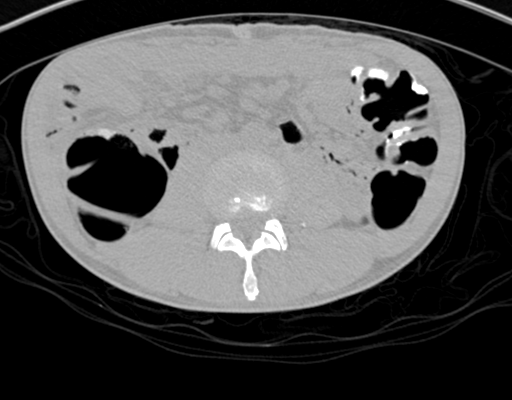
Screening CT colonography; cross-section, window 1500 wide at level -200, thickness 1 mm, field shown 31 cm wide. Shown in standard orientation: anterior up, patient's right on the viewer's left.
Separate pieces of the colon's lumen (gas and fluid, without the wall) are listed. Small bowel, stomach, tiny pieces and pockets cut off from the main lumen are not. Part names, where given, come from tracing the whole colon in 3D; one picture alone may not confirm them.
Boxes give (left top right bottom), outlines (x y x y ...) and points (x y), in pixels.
The fluid lies against the anterior wall of the bowel, so the patient is prone (lying on the front).
Level: about 3 cm above the iliac crests. 5 separate pieces of colon lumen.
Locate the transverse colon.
On the patient's left, outline (373 69 385 73 385 79 382 81 388 89 395 83 400 73 405 71 410 78 411 90 415 83 425 88 426 102 407 110 403 118 392 119 382 130 376 129 373 125 380 118 374 116 369 120 362 114 365 105 381 98 376 91 367 95 365 93 364 83 368 79 368 73), 1.8 cm wide, about 15% fluid, tagged bright, near 730 HU, up to 7 mm deep, fluid at (368 69 385 80) and (412 83 427 94); on the patient's left, (397 123 436 164), 1.7 cm wide, 30% of it is fluid, up to 12 mm deep, fluid at (403 123 424 142).
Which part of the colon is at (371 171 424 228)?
Descending colon, 2.6 cm wide, gas only.
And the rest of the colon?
Ascending colon near the cecum, on the patient's right, (67 136 166 216), 3.8 cm wide, filled with gas.
Ascending colon, on the patient's right, outline (80 214 90 215 120 224 122 225 124 232 119 237 111 240 97 238 85 228), 1.2 cm wide, gas-filled, no fluid.
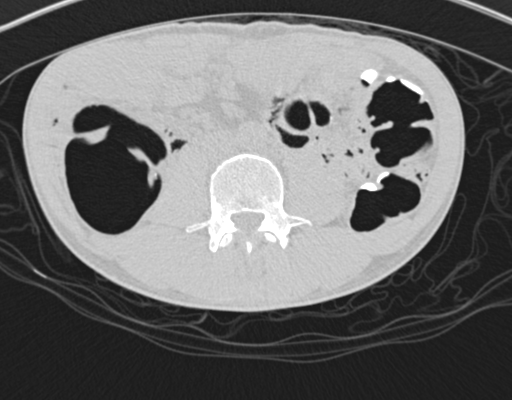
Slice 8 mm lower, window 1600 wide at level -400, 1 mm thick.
5 separate pieces of colon lumen.
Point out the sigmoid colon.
On the patient's left, (287 102 309 129), 1.2 cm wide, filled with gas; on the patient's left, (311 103 328 124), 0.8 cm wide, no fluid.
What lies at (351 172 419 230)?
Descending colon, 2.4 cm wide, about 10% fluid, contrast-tagged, about 780 HU, fluid at (361 172 387 191).
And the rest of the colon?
Cecum near the ascending colon, on the patient's right, (66 106 165 233), 4.7 cm wide, gas only.
Transverse colon, on the patient's left, outline (388 77 408 81 418 87 421 92 417 94 417 102 425 102 432 115 431 118 414 120 408 126 428 130 430 141 390 166 377 160 380 148 373 147 371 140 376 132 392 128 394 122 388 119 373 125 371 123 376 116 368 114 374 92 387 82), 2.5 cm wide, about 5% fluid, contrast-tagged, about 790 HU, fluid at (385 77 396 82) and (400 80 421 93).
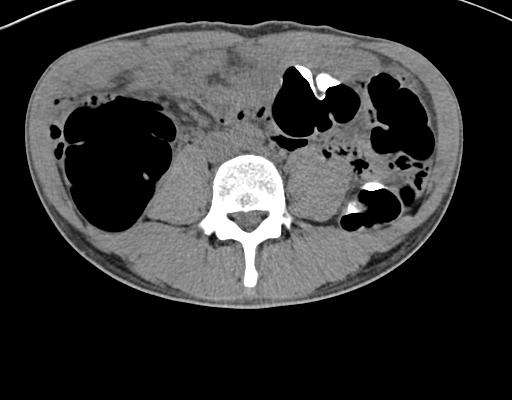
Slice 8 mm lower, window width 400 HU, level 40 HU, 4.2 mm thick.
The open lumen of the colon shows in 6 places.
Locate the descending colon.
On the patient's left, (342 214 372 229), 0.7 cm wide, gas-filled, no fluid; on the patient's left, outline (372 188 377 188 377 191 384 190 395 199 399 207 399 210 395 216 389 219 380 218 378 213 374 210 374 203 364 197 364 191 372 192), 1.4 cm wide, gas, with bright residue at its wall.
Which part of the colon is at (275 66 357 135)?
Sigmoid colon, 2.8 cm wide, fluid fills about 15%, tagged bright, near 920 HU, fluid at (296 66 322 101) and (319 76 336 89).
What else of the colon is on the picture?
Cecum near the ascending colon, on the patient's right, (65 98 173 229), 4.0 cm wide, filled with gas.
Transverse colon, on the patient's left, outline (380 75 387 76 391 80 396 82 397 85 384 100 379 105 377 105 375 104 372 98 369 88 372 80), 1.3 cm wide, no fluid.
Transverse colon, on the patient's left, outline (402 90 415 97 424 113 425 122 420 130 428 130 432 138 431 149 424 156 413 155 402 146 381 151 374 145 373 130 379 128 382 132 388 133 391 129 387 122 380 119 380 109), 2.2 cm wide, gas-filled, no fluid.